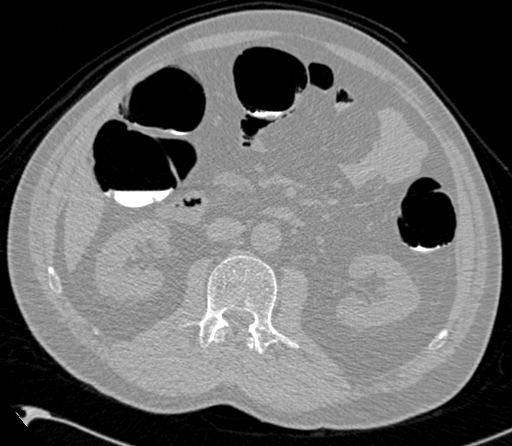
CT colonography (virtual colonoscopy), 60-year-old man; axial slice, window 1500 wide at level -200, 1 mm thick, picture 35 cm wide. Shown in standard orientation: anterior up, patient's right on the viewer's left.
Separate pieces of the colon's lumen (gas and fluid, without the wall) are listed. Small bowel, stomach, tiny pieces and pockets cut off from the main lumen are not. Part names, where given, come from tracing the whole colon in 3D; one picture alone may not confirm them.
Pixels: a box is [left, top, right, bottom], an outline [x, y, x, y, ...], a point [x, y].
The fluid lies against the back wall of the bowel, so the patient is supine (face up).
Level: about 9 cm above the top of the iliac crests. Colon lumen: 4 pieces.
1. Ascending colon near the hepatic flexure, on the patient's right: [94, 120, 195, 207]; 4.7 cm wide; fluid fills about 15%, tagged bright, near 990 HU, up to 14 mm deep, fluid at [105, 187, 171, 207].
2. Transverse colon near the hepatic flexure, on the patient's right: [126, 68, 204, 134]; 4.1 cm wide; under 5% fluid, tagged bright, near 590 HU, up to 5 mm deep, fluid at [167, 128, 183, 134].
3. Transverse colon, near the midline: [233, 47, 306, 111]; 4.2 cm wide; gas-filled; some tagged residue lies along the wall.
4. Descending colon, on the patient's left: [398, 178, 455, 251]; 3.6 cm wide; 5% of it is fluid, contrast-tagged, about 520 HU, up to 5 mm deep, fluid at [413, 244, 442, 251].